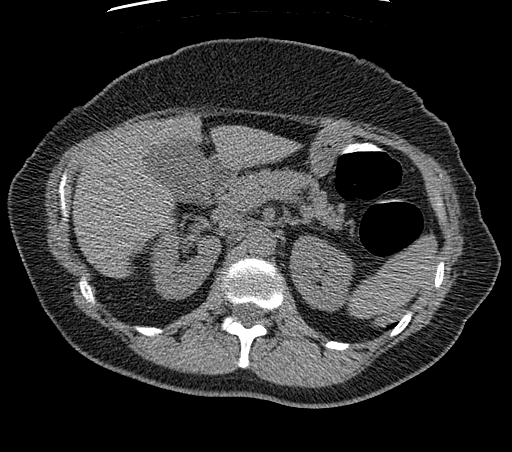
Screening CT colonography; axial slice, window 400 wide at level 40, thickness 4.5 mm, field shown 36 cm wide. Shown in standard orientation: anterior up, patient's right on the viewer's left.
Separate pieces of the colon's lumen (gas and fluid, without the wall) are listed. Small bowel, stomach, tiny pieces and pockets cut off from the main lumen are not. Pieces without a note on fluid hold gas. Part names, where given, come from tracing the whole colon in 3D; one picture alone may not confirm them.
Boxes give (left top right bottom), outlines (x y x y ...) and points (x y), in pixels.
Patient prone (face down): fluid settles along the anterior wall.
Level: about 11 cm above the top of the iliac crests. The open lumen of the colon shows in 2 places.
Transverse colon, on the patient's left, at (338 143 400 198): 2.9 cm wide, 15% of it is fluid, tagged (330 HU), up to 9 mm deep, fluid at (341 143 382 155). Descending colon, on the patient's left, at (360 199 420 254): 3.0 cm wide, under 5% fluid, up to 4 mm deep, fluid at (387 199 405 203).